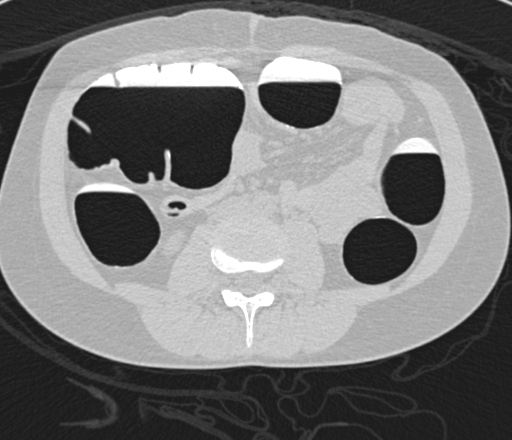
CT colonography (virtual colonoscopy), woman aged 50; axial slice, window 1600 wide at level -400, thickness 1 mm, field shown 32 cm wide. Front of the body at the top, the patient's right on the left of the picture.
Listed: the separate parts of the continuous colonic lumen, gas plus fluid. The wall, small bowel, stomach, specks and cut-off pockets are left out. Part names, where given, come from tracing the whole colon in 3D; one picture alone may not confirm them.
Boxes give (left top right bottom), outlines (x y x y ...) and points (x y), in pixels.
Position: prone (face down), as the fluid layers on the front side.
The slice lies about 4 cm above the top of the iliac crests. Colon lumen: 5 pieces.
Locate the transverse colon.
On the patient's left, (258 56 341 127), 4.2 cm wide, fluid fills about 35%, tagged (540 HU), up to 19 mm deep, fluid at (258 56 341 86); on the patient's left, (383 137 443 224), 3.7 cm wide, 15% of it is fluid, tagged bright, near 380 HU, up to 12 mm deep, fluid at (392 137 437 155).
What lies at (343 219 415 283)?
Descending colon, 3.9 cm wide, no fluid.
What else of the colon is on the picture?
Cecum near the ascending colon, on the patient's right, (68 63 244 188), 5.7 cm wide, 20% of it is fluid, tagged bright, near 660 HU, up to 17 mm deep, fluid at (89 63 241 89).
Ascending colon, on the patient's right, (75 183 159 265), 4.3 cm wide, about 10% fluid, tagged bright, near 460 HU, up to 7 mm deep, fluid at (79 183 133 194).